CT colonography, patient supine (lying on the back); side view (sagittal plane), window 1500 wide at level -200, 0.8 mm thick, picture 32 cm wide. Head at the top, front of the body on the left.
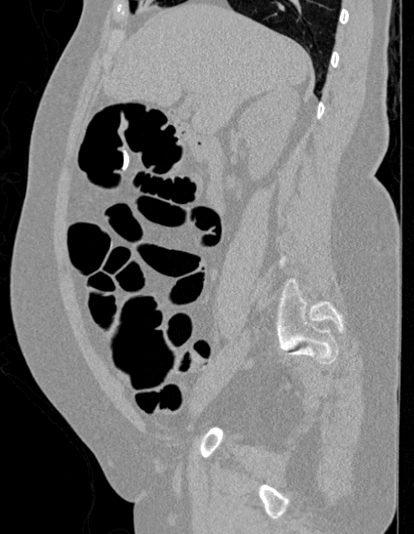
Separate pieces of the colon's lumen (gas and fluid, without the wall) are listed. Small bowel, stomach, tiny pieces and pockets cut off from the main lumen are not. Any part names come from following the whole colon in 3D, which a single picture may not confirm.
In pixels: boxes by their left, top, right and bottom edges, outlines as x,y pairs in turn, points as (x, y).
The plane lies 4 cm right of the midline. 3 separate pieces of colon lumen.
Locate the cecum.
(l=112, t=296, r=173, b=388), 4.0 cm wide, no fluid.
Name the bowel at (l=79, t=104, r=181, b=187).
Stretch from the transverse colon to the ascending colon, 3.0 cm wide, under 5% fluid, contrast-tagged, about 840 HU, up to 7 mm deep, fluid at (l=120, t=151, r=128, b=169).
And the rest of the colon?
Transverse colon, (l=68, t=222, r=109, b=275), 3.0 cm wide, filled with gas.